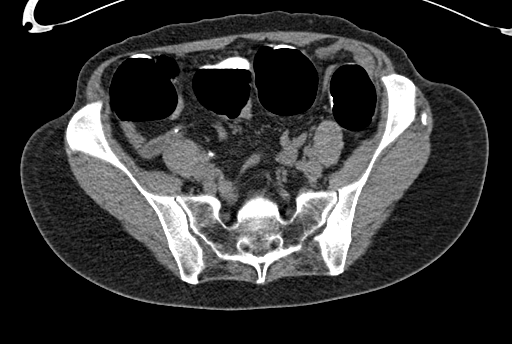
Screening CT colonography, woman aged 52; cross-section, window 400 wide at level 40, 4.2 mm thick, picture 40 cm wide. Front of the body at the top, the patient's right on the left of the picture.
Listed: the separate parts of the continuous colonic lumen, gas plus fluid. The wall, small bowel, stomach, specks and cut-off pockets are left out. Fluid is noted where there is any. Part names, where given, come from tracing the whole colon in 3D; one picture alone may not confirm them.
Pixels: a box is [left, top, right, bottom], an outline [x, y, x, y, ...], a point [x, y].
Patient prone (lying on the front): fluid settles along the front wall.
Level: about 6 cm below the top of the iliac crests. The open lumen of the colon shows in 5 places.
Transverse colon, on the patient's right, at [111, 59, 176, 120]: 4.2 cm wide, gas, with bright residue at its wall. Transverse colon, on the patient's right, at [158, 57, 174, 74]: 0.8 cm wide. Cecum, on the patient's right, at [195, 58, 248, 117]: 3.6 cm wide, about 15% fluid, tagged (940 HU), up to 11 mm deep, fluid at [210, 58, 247, 71]. Transverse colon, near the midline, at [255, 45, 316, 114]: 4.6 cm wide, a little fluid, tagged (690 HU), up to 5 mm deep, fluid at [274, 45, 285, 50]. Sigmoid-descending junction, on the patient's left, at [331, 66, 374, 128]: 3.1 cm wide, gas-filled; some tagged residue lies along the wall.